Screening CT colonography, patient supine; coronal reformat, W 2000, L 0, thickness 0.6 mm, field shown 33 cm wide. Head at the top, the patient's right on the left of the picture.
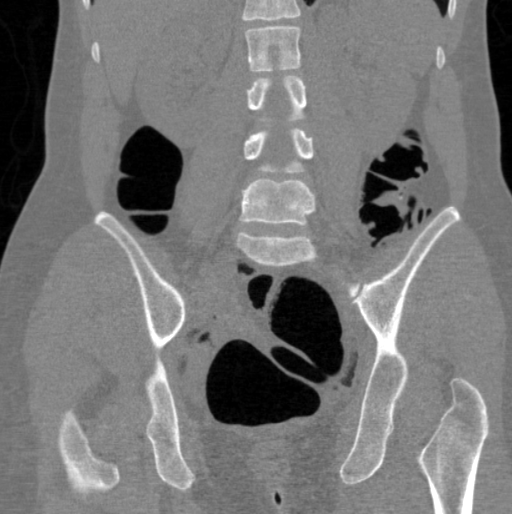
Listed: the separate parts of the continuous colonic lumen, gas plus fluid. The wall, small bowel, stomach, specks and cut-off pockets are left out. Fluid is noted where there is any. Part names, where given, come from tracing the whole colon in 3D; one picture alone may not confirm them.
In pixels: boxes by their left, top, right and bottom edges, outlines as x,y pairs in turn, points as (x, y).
Colon lumen: 6 pieces.
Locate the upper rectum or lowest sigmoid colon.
(l=272, t=277, r=342, b=382), 3.9 cm wide, a trace of fluid.
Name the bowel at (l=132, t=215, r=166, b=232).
Ascending colon, 1.1 cm wide.
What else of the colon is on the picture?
Ascending colon near the right colic (hepatic) flexure, on the patient's right, (l=118, t=127, r=181, b=209), 3.4 cm wide.
Rectum, across the midline, (l=207, t=341, r=318, b=424), 4.6 cm wide.
Descending colon, on the patient's left, outline (367,173,371,173,389,185,396,187,396,189,383,190,368,201,372,205,379,207,394,207,397,216,401,220,401,225,395,231,383,235,376,241,378,238,370,232,376,227,376,222,374,220,363,221,360,215,361,208,366,202,364,198,366,196), 1.5 cm wide.
Descending colon, on the patient's left, outline (394,145,409,151,413,149,412,146,418,147,421,152,421,161,425,163,426,169,424,170,421,165,416,165,413,167,413,170,418,175,409,176,406,179,396,179,395,177,372,170,372,163,376,160,384,162,386,160,384,153), 1.8 cm wide.